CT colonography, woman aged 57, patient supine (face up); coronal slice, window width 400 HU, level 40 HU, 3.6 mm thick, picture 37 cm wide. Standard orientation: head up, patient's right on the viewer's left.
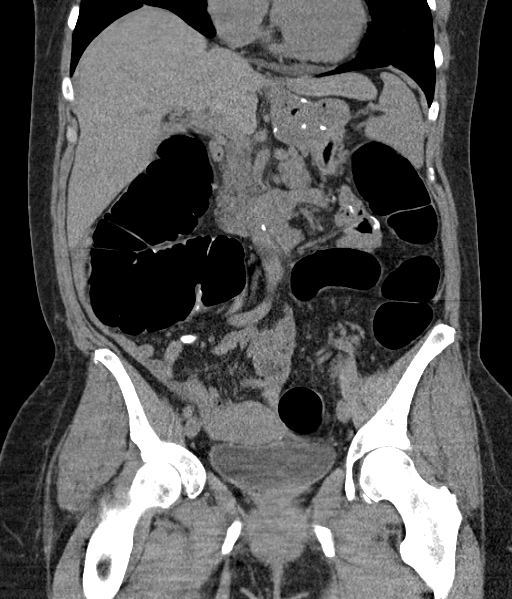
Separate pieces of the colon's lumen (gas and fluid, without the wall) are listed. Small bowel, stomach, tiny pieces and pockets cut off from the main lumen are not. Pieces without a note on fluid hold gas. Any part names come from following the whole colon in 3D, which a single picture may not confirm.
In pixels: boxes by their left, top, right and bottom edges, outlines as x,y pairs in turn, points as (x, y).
Colon lumen: 9 pieces.
1. Cecum near the ascending colon, on the patient's right: (l=92, t=236, r=244, b=333); 4.7 cm wide.
2. Ascending colon, on the patient's right: outline (101,220,104,220,106,223,140,241,143,246,140,248,123,248,108,247,96,243,94,236); 1.6 cm wide.
3. Ascending colon near the right colic (hepatic) flexure, on the patient's right: outline (176,136,187,137,203,148,211,177,210,191,204,195,207,205,200,215,190,211,196,222,188,232,176,230,174,237,152,244,133,229,105,216,116,218,112,209,137,177,153,177,148,172,152,163,179,163,159,153,161,145); 4.5 cm wide.
4. Sigmoid colon, on the patient's left: (l=279, t=389, r=320, b=430); 2.8 cm wide.
5. Sigmoid colon, on the patient's left: (l=293, t=249, r=378, b=297); 2.6 cm wide.
6. Descending colon near the splenic flexure, on the patient's left: (l=354, t=144, r=427, b=214); 3.6 cm wide.
7. Sigmoid-descending junction, on the patient's left: (l=374, t=303, r=431, b=347); 3.0 cm wide.
8. Descending colon, on the patient's left: (l=383, t=258, r=438, b=300); 2.9 cm wide.
9. Descending colon, on the patient's left: (l=389, t=207, r=435, b=241); 2.2 cm wide.